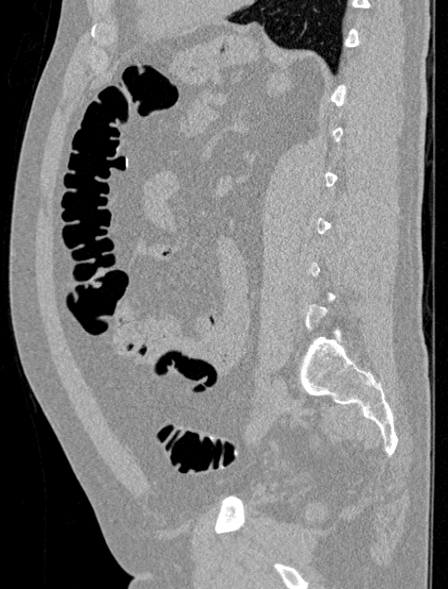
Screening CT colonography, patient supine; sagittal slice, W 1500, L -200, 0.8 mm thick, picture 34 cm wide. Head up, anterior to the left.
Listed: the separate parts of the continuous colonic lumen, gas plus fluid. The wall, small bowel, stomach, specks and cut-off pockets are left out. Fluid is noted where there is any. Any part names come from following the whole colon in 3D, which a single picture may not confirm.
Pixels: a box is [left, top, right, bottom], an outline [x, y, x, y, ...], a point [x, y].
The plane lies 4 cm left of the midline. 6 separate pieces of colon lumen.
1. Transverse colon: outline [111, 86, 126, 101, 127, 115, 108, 123, 119, 134, 108, 138, 118, 144, 105, 158, 124, 157, 124, 169, 110, 166, 107, 178, 93, 176, 108, 186, 98, 195, 106, 203, 96, 208, 110, 214, 109, 224, 98, 228, 106, 233, 94, 239, 112, 242, 100, 254, 112, 254, 114, 262, 77, 280, 76, 265, 96, 258, 73, 257, 84, 242, 66, 245, 63, 229, 81, 221, 62, 217, 65, 193, 78, 190, 67, 187, 64, 178, 76, 173, 68, 167, 71, 153, 79, 153, 72, 142, 88, 106, 101, 104, 100, 92]; 2.5 cm wide; gas, with bright residue at its wall.
2. Transverse colon: outline [115, 270, 125, 273, 127, 284, 122, 295, 116, 300, 112, 314, 101, 314, 95, 317, 96, 320, 106, 323, 106, 329, 98, 334, 90, 333, 69, 308, 68, 296, 71, 295, 73, 302, 76, 303, 79, 298, 77, 286, 87, 289, 90, 285, 97, 289, 103, 283, 96, 280]; 2.1 cm wide.
3. Splenic flexure: outline [131, 66, 136, 67, 139, 75, 146, 71, 145, 66, 149, 66, 161, 74, 176, 88, 177, 98, 174, 103, 161, 109, 158, 107, 149, 111, 146, 115, 141, 115, 138, 112, 141, 101, 133, 100, 133, 96, 122, 77, 125, 69]; 2.5 cm wide.
4. Sigmoid colon: [158, 425, 172, 441]; 0.6 cm wide.
5. Sigmoid colon: [171, 432, 221, 472]; 2.2 cm wide.
6. Sigmoid colon: [224, 442, 237, 465]; 0.7 cm wide; a trace of fluid.